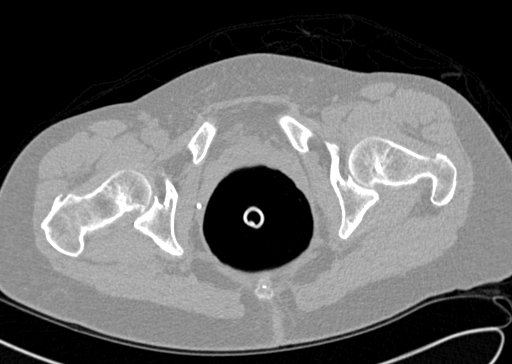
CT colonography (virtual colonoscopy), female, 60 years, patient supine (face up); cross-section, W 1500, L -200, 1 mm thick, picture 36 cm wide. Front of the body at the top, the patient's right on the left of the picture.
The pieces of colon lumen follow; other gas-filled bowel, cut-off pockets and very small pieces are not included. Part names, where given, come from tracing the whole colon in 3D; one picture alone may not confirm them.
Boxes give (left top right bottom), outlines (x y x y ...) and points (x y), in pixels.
The slice lies about 15 cm below the iliac crests. The open lumen of the colon shows in one place.
1. Rectum, near the midline: (203 166 312 270) (less an island that is not lumen, at outline (249 205 256 205 264 213 265 220 259 229 253 229 247 226 242 221 242 213)); 3.5 cm wide; gas-filled; some tagged residue lies along the wall.